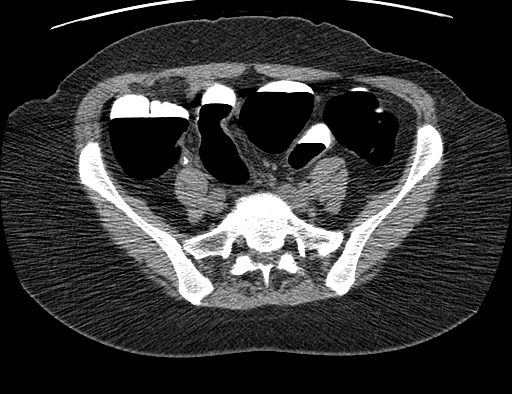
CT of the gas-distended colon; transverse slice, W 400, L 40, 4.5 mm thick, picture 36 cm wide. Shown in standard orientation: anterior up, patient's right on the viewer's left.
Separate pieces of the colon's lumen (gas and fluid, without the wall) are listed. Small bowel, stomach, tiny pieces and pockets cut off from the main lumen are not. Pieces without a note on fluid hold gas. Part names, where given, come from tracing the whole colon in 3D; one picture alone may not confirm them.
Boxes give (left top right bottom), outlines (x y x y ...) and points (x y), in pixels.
Patient prone (face down): fluid settles along the anterior wall.
Height: about 3 cm below the top of the iliac crests. The open lumen of the colon shows in 5 places.
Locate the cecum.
On the patient's right, (111 95 187 175), 4.3 cm wide, 30% of it is fluid, tagged bright, near 930 HU, up to 18 mm deep, fluid at (111 95 187 120).
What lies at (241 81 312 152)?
Transverse colon, 4.0 cm wide, fluid fills about 15%, contrast-tagged, about 850 HU, up to 10 mm deep, fluid at (256 81 312 94).
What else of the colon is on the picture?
Sigmoid colon, on the patient's right, outline (216 85 232 92 232 104 226 115 216 119 216 123 223 135 229 139 237 159 244 168 244 177 236 182 217 176 206 166 200 153 203 136 199 120 203 99 207 91), 2.4 cm wide, fluid fills about 20%, tagged bright, near 870 HU, up to 15 mm deep, fluid at (203 85 232 106).
Sigmoid-descending junction, on the patient's left, outline (316 126 325 127 326 144 324 144 316 154 312 155 303 164 299 166 292 164 289 160 291 154 299 145 299 141), 1.5 cm wide, about 45% fluid, tagged (1030 HU), up to 13 mm deep, fluid at (299 126 326 144).
Transverse colon, on the patient's left, outline (354 88 363 88 373 96 375 105 371 110 376 114 376 124 382 125 387 115 396 122 390 156 384 162 372 163 368 159 378 148 376 144 361 155 337 137 325 118 328 104 337 97 349 94), 3.1 cm wide, a little fluid, contrast-tagged, about 430 HU, up to 4 mm deep, fluid at (351 88 366 92).